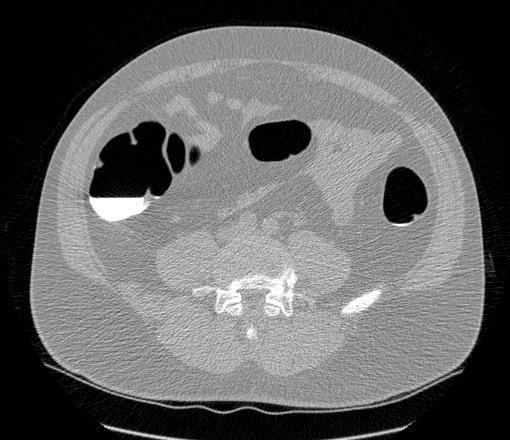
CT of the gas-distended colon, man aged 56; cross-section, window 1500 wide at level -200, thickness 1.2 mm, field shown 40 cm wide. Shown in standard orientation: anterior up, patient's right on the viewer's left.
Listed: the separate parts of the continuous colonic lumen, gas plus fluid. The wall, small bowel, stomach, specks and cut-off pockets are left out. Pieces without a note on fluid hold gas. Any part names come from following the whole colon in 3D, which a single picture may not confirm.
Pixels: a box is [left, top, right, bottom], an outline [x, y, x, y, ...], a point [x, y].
Position: supine (face up), as the fluid layers on the posterior side.
Level: at the top of the iliac crests. The open lumen of the colon shows in 4 places.
| Part | Side | Place | Width | Content |
| --- | --- | --- | --- | --- |
| ascending colon | on the patient's right | [90, 122, 171, 220] | 4.2 cm | 20% of it is fluid, tagged (1480 HU), up to 20 mm deep, fluid at [91, 195, 143, 220] |
| ascending colon | on the patient's right | [167, 134, 184, 172] | 1.4 cm | gas |
| sigmoid colon | near the midline | [249, 120, 310, 160] | 2.9 cm | gas |
| descending colon | on the patient's left | [384, 167, 426, 226] | 3.1 cm | gas |
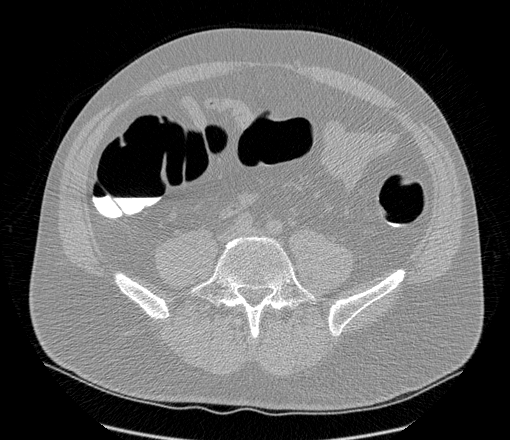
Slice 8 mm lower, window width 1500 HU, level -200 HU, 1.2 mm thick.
The open lumen of the colon shows in 4 places.
| Part | Side | Place | Width | Content |
| --- | --- | --- | --- | --- |
| ascending colon | on the patient's right | outline [143, 116, 155, 116, 160, 124, 165, 117, 168, 123, 180, 126, 185, 140, 189, 131, 199, 133, 207, 155, 206, 167, 187, 180, 184, 156, 181, 181, 171, 184, 164, 151, 159, 171, 164, 190, 159, 198, 133, 213, 104, 215, 97, 208, 93, 193, 96, 183, 105, 196, 109, 194, 97, 175, 102, 154, 117, 138, 118, 145, 124, 147, 124, 133] | 4.5 cm | 15% of it is fluid, contrast-tagged, about 1130 HU, up to 20 mm deep, fluid at [94, 193, 159, 217] |
| ascending colon near the cecum | on the patient's right | [205, 126, 226, 152] | 1.4 cm | gas |
| sigmoid colon | near the midline | [238, 118, 311, 165] | 3.2 cm | gas |
| sigmoid-descending junction | on the patient's left | [380, 175, 422, 226] | 2.8 cm | under 5% fluid, contrast-tagged, about 690 HU, up to 4 mm deep, fluid at [389, 222, 401, 226] |
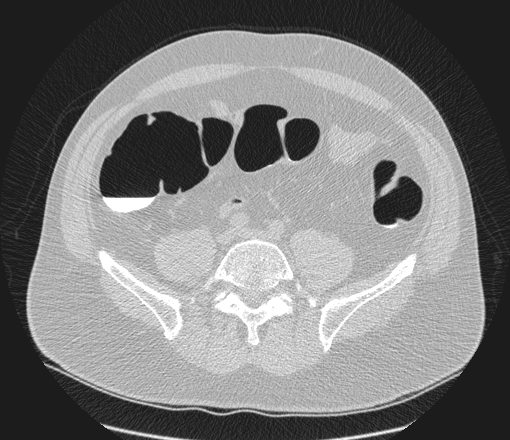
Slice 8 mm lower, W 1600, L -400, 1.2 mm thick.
6 separate pieces of colon lumen.
| Part | Side | Place | Width | Content |
| --- | --- | --- | --- | --- |
| ascending colon | on the patient's right | [100, 112, 208, 211] | 4.8 cm | about 10% fluid, tagged bright, near 1130 HU, up to 13 mm deep, fluid at [104, 195, 152, 211] |
| ascending colon near the cecum | on the patient's right | [202, 118, 232, 165] | 2.2 cm | gas |
| sigmoid colon | near the midline | [234, 105, 286, 171] | 3.5 cm | gas |
| sigmoid colon | on the patient's left | [285, 119, 318, 160] | 2.5 cm | gas |
| sigmoid-descending junction | on the patient's left | outline [401, 177, 410, 178, 420, 189, 421, 201, 419, 209, 409, 219, 395, 217, 396, 226, 384, 227, 374, 214, 373, 207, 377, 200, 376, 198, 378, 199, 395, 189, 399, 185] | 2.5 cm | a little fluid, tagged bright, near 380 HU, up to 5 mm deep, fluid at [386, 222, 397, 227] |
| sigmoid-descending junction | on the patient's left | outline [382, 161, 394, 163, 395, 168, 387, 182, 384, 183, 378, 189, 378, 192, 376, 192, 376, 179, 374, 178, 374, 171, 376, 166] | 1.4 cm | gas |